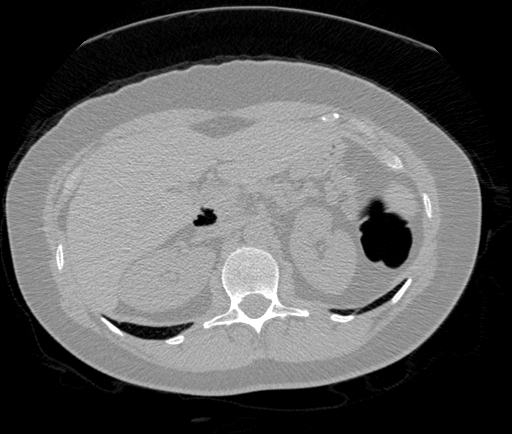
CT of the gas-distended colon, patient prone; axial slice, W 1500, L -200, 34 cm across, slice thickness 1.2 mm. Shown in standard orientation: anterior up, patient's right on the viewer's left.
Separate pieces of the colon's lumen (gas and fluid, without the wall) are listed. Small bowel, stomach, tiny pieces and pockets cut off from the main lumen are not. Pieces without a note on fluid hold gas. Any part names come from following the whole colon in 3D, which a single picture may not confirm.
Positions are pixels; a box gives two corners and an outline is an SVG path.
The slice lies about 11 cm above the top of the iliac crests. The open lumen of the colon shows in one place.
1. Splenic flexure, on the patient's left: x1=360 y1=201 x2=411 y2=266; 3.0 cm wide.